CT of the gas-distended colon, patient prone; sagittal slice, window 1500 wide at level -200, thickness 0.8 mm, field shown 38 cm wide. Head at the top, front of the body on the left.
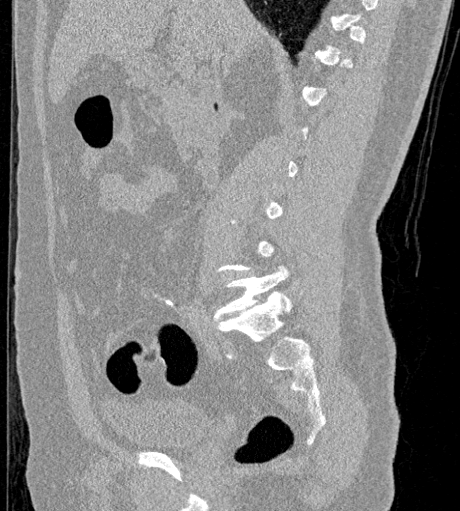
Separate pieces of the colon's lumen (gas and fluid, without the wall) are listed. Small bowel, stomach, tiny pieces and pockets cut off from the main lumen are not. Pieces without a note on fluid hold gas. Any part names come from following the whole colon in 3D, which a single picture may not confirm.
Positions are pixels; a box gives two corners and an outline is an SVG path.
The plane lies 3 cm right of the midline. The open lumen of the colon shows in 4 places.
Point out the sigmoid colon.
x1=107 y1=342 x2=140 y2=393, 2.4 cm wide; x1=159 y1=325 x2=196 y2=384, 2.6 cm wide.
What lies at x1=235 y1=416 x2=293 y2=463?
Rectum, 3.0 cm wide.
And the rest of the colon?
Transverse colon, x1=75 y1=96 x2=112 y2=147, 3.0 cm wide.